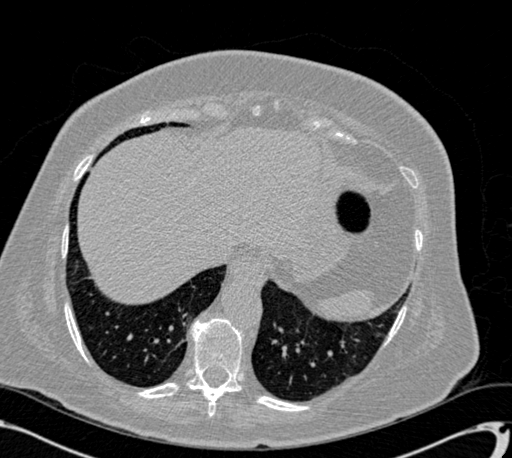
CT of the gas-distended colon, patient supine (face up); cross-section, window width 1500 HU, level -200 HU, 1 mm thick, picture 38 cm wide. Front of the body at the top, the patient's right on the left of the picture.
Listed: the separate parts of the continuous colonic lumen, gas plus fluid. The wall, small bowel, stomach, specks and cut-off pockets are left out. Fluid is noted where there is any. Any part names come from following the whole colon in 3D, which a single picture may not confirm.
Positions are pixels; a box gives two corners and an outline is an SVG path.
Height: about 18 cm above the top of the iliac crests. The open lumen of the colon shows in one place.
| Part | Side | Place | Width |
| --- | --- | --- | --- |
| colon | on the patient's left | x1=337 y1=192 x2=369 y2=231 | 2.2 cm |